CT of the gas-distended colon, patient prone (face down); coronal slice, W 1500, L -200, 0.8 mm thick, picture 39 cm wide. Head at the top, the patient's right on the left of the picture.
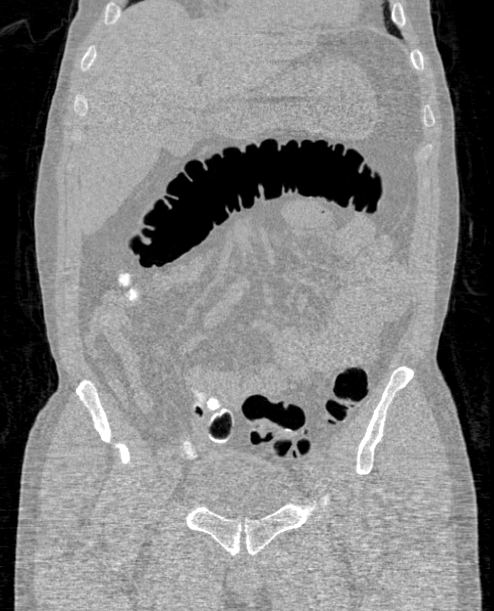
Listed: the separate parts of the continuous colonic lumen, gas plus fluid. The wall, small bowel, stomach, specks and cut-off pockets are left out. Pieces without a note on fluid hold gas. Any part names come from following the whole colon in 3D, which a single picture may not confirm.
In pixels: boxes by their left, top, right and bottom edges, outlines as x,y pairs in turn, points as (x, y).
Colon lumen: 9 pieces.
1. Colonic loop, on the patient's right: (l=127, t=289, r=138, b=300); 0.8 cm wide; fluid-filled, almost no gas, tagged bright, near 530 HU.
2. Colonic loop, across the midline: outline (268,139,278,151,292,140,299,148,304,140,323,140,333,151,341,144,343,157,354,150,362,158,357,172,365,165,379,178,375,210,367,211,367,204,357,210,353,194,342,206,319,194,306,196,296,186,286,191,283,183,279,196,266,198,258,182,252,205,244,207,238,193,239,210,225,205,227,217,213,220,199,243,161,265,141,264,133,239,152,243,143,230,156,227,145,217,160,200,173,208,165,197,179,198,168,185,180,173,193,181,185,170,189,162,207,171,205,162,215,155,222,159,224,149,244,154,247,146,258,148); 4.0 cm wide.
3. Colonic loop, near the midline: outline (222,410,229,411,232,419,232,423,227,430,227,438,224,441,214,441,201,435,193,434,194,428,207,429,211,423,211,419,214,414); 1.6 cm wide; 20% of it is fluid, contrast-tagged, about 220 HU, fluid at (l=203, t=434, r=228, b=441).
4. Colonic loop, near the midline: outline (256,395,264,397,272,404,281,402,285,410,289,405,298,407,303,413,303,424,292,429,264,416,248,418,242,406,249,397); 1.8 cm wide.
5. Colonic loop, near the midline: (l=251, t=432, r=271, b=443); 0.7 cm wide.
6. Colonic loop, on the patient's left: (l=275, t=442, r=290, b=454); 0.7 cm wide.
7. Colonic loop, on the patient's left: (l=297, t=441, r=308, b=453); 0.8 cm wide.
8. Colonic loop, on the patient's left: outline (330,400,346,407,342,410,344,411,344,416,342,419,337,419,328,410,326,406,328,401); 1.0 cm wide.
9. Colonic loop, on the patient's left: (l=334, t=368, r=366, b=400); 1.9 cm wide.